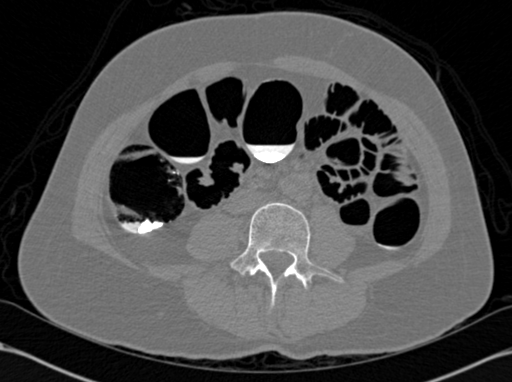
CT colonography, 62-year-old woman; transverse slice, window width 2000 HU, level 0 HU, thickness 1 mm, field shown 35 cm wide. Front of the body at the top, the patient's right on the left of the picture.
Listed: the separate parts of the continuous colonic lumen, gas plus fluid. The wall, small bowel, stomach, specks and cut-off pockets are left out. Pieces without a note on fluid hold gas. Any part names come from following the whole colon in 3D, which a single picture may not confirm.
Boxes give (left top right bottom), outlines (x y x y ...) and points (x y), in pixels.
Patient supine: fluid settles along the back wall.
Height: about 1 cm above the top of the iliac crests. The open lumen of the colon shows in 5 places.
1. Ascending colon, on the patient's right: (110 155 183 234); 3.7 cm wide; 20% of it is fluid, tagged (660 HU), up to 21 mm deep, fluid at (117 205 166 234).
2. Transverse colon, on the patient's right: (149 89 209 163); 3.8 cm wide; fluid fills about 5%, tagged (850 HU), up to 6 mm deep, fluid at (170 155 202 163).
3. Transverse colon, on the patient's right: (206 77 243 126); 2.4 cm wide.
4. Transverse colon, near the midline: (243 81 301 162); 3.6 cm wide; fluid fills about 20%, contrast-tagged, about 1450 HU, up to 14 mm deep, fluid at (247 142 293 162).
5. Descending colon, on the patient's left: (374 199 418 244); 2.7 cm wide; gas, with bright residue at its wall.